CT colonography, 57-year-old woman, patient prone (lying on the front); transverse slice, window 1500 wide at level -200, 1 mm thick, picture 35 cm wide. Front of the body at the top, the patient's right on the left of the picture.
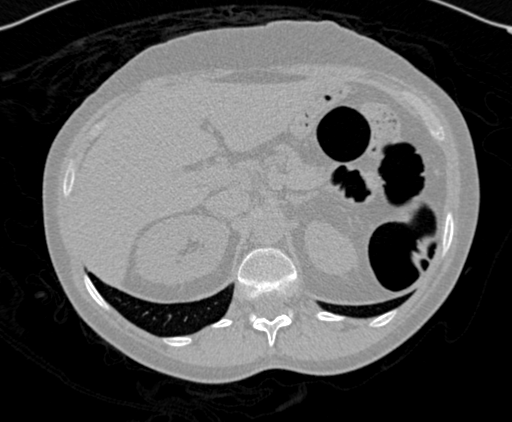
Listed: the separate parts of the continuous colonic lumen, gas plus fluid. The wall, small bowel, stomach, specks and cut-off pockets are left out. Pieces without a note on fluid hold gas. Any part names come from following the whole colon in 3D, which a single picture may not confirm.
Boxes give (left top right bottom), outlines (x y x y ...) and points (x y), in pixels.
Level: about 12 cm above the iliac crests. 3 separate pieces of colon lumen.
1. Transverse colon, on the patient's left: (317 107 369 161); 3.4 cm wide.
2. Descending colon near the left colic (splenic) flexure, on the patient's left: outline (423 208 431 212 434 229 417 238 416 250 410 251 409 258 418 276 404 288 389 289 379 281 371 265 371 237 377 228 387 223 413 225); 2.9 cm wide.
3. Left colic (splenic) flexure running into the transverse colon, on the patient's left: (379 143 423 204); 2.6 cm wide.